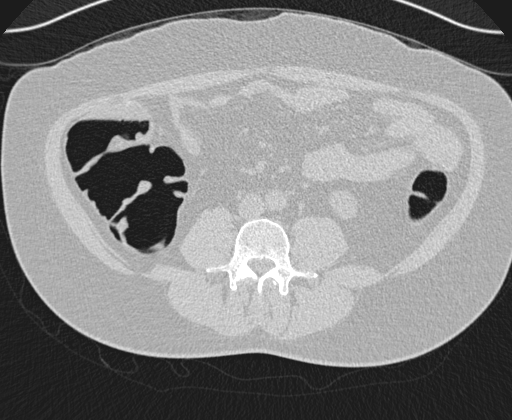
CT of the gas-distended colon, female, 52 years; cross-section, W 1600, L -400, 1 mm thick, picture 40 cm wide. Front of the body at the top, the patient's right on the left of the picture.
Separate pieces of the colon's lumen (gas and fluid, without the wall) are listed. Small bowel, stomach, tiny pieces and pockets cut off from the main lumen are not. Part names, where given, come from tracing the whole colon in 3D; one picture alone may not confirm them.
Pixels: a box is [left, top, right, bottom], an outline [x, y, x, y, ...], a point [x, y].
The fluid lies against the front wall of the bowel, so the patient is prone (face down).
The slice lies about 2 cm above the iliac crests. 3 separate pieces of colon lumen.
1. Cecum, on the patient's right: outline [126, 99, 137, 99, 148, 110, 146, 131, 137, 131, 131, 139, 126, 134, 113, 135, 103, 151, 93, 155, 79, 169, 73, 170, 66, 146, 68, 133, 79, 122, 78, 117, 91, 108]; 3.0 cm wide; fluid fills about 35%, untagged (30 HU), up to 19 mm deep, fluid at [78, 99, 149, 122].
2. Ascending colon near the cecum, on the patient's right: outline [142, 145, 148, 146, 150, 154, 159, 147, 171, 149, 184, 170, 181, 175, 166, 174, 162, 181, 186, 183, 186, 191, 172, 190, 182, 200, 169, 242, 166, 244, 163, 237, 145, 250, 127, 242, 127, 216, 114, 219, 145, 194, 152, 183, 141, 179, 135, 191, 124, 197, 107, 218, 89, 197, 89, 190, 81, 189, 76, 180, 105, 154]; 3.7 cm wide; no fluid.
3. Descending colon, on the patient's left: outline [426, 171, 442, 173, 445, 178, 445, 190, 439, 200, 433, 201, 434, 205, 428, 212, 417, 218, 412, 217, 410, 214, 410, 196, 425, 200, 429, 199, 424, 192, 413, 189, 417, 177, 422, 172]; 1.9 cm wide; gas-filled, no fluid.
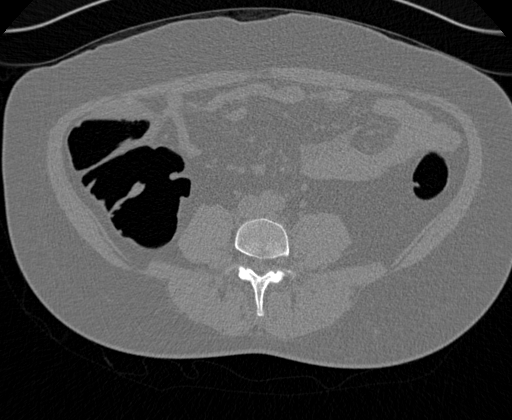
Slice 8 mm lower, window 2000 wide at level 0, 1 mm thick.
The open lumen of the colon shows in 3 places.
1. Cecum, on the patient's right: outline [131, 98, 138, 99, 148, 114, 145, 131, 139, 137, 123, 139, 95, 163, 77, 169, 68, 143, 72, 130, 80, 127, 86, 116, 95, 109]; 3.2 cm wide; fluid fills about 30%, not tagged, about 30 HU, up to 19 mm deep, fluid at [86, 98, 148, 121].
2. Ascending colon near the cecum, on the patient's right: outline [145, 146, 153, 150, 163, 147, 178, 155, 183, 167, 170, 172, 168, 178, 185, 178, 190, 183, 188, 195, 178, 198, 171, 238, 156, 247, 123, 235, 112, 221, 114, 211, 144, 190, 144, 182, 134, 182, 108, 210, 105, 199, 91, 192, 97, 179, 86, 185, 82, 181, 91, 170]; 4.0 cm wide; gas only.
3. Descending colon, on the patient's left: [413, 153, 446, 198]; 2.4 cm wide; gas-filled, no fluid.
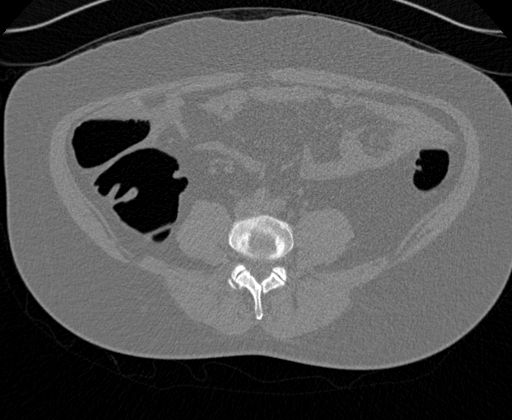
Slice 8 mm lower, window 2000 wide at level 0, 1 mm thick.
The open lumen of the colon shows in 4 places.
1. Cecum, on the patient's right: outline [127, 97, 135, 97, 142, 102, 149, 117, 146, 135, 99, 164, 82, 166, 72, 143, 75, 130, 88, 122, 88, 117, 94, 111]; 3.7 cm wide; fluid fills about 30%, untagged (40 HU), up to 20 mm deep, fluid at [88, 97, 149, 122].
2. Ascending colon, on the patient's right: outline [144, 149, 155, 149, 173, 158, 177, 169, 171, 176, 179, 180, 185, 178, 187, 183, 177, 195, 175, 219, 142, 232, 123, 220, 113, 207, 133, 200, 138, 188, 131, 186, 115, 198, 120, 182, 114, 183, 105, 194, 98, 190, 100, 186, 95, 182, 122, 157]; 3.3 cm wide; filled with gas.
3. Ascending colon, on the patient's right: [154, 230, 168, 240]; 0.5 cm wide; filled with gas.
4. Descending colon, on the patient's left: [414, 143, 448, 189]; 2.1 cm wide; about 10% fluid, not tagged, about 20 HU, up to 6 mm deep, fluid at [425, 143, 444, 150].